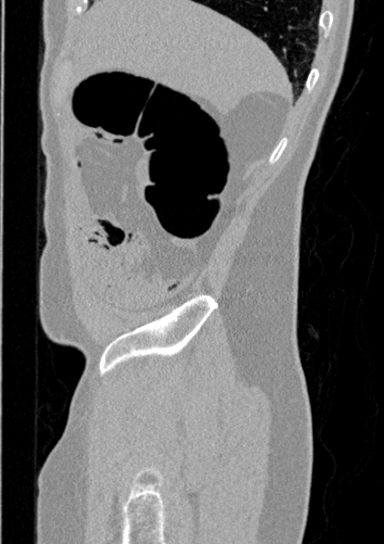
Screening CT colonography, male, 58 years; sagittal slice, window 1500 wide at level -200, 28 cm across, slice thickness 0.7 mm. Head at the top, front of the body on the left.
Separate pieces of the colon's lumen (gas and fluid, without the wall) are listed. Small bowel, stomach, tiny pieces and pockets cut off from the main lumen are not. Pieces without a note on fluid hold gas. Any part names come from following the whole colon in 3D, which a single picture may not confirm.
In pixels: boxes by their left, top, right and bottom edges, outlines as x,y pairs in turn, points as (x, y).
Patient prone (face down): fluid settles along the front wall.
The plane lies 11 cm right of the midline. The open lumen of the colon shows in one place.
1. Stretch from the right colic (hepatic) flexure to the cecum: outline (113,72,153,81,148,100,158,85,184,94,217,126,228,171,222,189,206,195,209,201,217,200,218,209,201,234,172,234,146,199,146,187,156,182,149,174,138,174,135,169,138,162,149,161,156,150,145,147,145,142,154,136,153,131,139,136,145,105,127,135,85,124,74,113,73,97,82,81); 5.4 cm wide; a little fluid, not tagged, about 20 HU, up to 11 mm deep, fluid at (l=135, t=161, r=149, b=174).